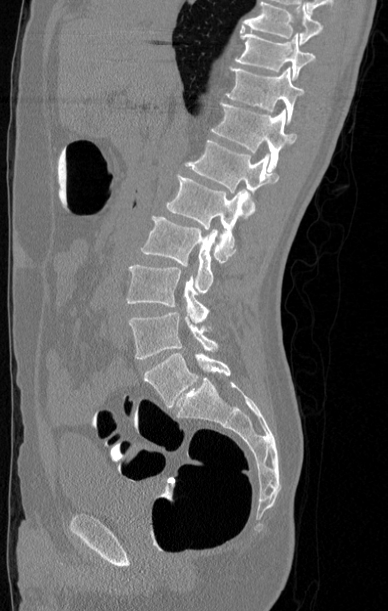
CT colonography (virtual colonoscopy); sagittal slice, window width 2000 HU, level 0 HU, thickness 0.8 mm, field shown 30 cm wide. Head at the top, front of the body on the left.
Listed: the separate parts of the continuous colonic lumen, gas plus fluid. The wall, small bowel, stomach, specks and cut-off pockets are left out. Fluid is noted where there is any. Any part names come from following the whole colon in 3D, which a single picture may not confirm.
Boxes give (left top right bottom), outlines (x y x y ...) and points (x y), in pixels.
The fluid lies against the front wall of the bowel, so the patient is prone (lying on the front).
The plane lies 1 cm right of the midline. The open lumen of the colon shows in 5 places.
1. Colonic loop: (58 140 111 214); 3.9 cm wide; 15% of it is fluid, tagged bright, near 880 HU, up to 10 mm deep, fluid at (58 149 70 210).
2. Colonic loop: (92 411 115 437); 1.5 cm wide; about 15% fluid, contrast-tagged, about 740 HU, up to 5 mm deep, fluid at (92 412 98 427).
3. Colonic loop: outline (123 442 129 444 124 451 120 452 121 464 128 465 142 450 158 452 164 457 164 466 161 471 140 479 133 479 119 472 118 466 113 459 114 456 111 454 111 450 114 446); 1.9 cm wide; about 15% fluid, tagged bright, near 1150 HU, up to 9 mm deep, fluid at (111 445 122 467).
4. Colonic loop: outline (143 400 147 400 158 407 177 424 179 431 182 431 182 440 175 449 168 450 164 445 157 444 136 430 134 412); 2.5 cm wide; 5% of it is fluid, tagged (640 HU), up to 5 mm deep, fluid at (134 408 139 431).
5. Colonic loop: (152 429 251 551); 6.3 cm wide; a little fluid, tagged bright, near 860 HU, fluid at (162 475 177 497).